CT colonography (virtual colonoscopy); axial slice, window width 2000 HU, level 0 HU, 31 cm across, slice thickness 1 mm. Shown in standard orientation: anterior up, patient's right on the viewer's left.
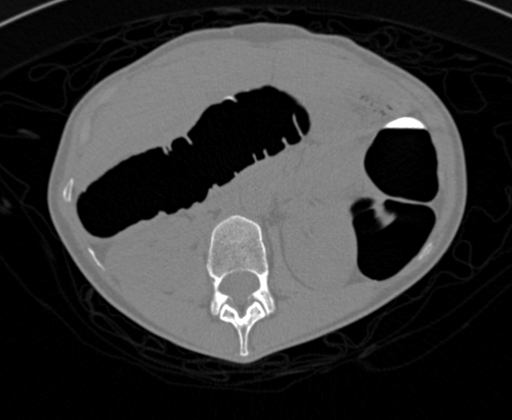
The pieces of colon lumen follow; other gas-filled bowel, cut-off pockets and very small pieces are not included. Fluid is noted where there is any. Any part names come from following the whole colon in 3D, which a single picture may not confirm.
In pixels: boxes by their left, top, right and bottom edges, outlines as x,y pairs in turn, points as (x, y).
The fluid lies against the anterior wall of the bowel, so the patient is prone.
Level: about 9 cm above the iliac crests. 3 separate pieces of colon lumen.
1. Transverse colon running into the right colic (hepatic) flexure, across the midline: outline (267,86,283,92,305,111,305,133,295,113,291,114,298,141,289,143,282,136,283,148,274,154,263,148,263,157,258,159,253,152,253,162,234,170,228,181,220,185,214,182,201,201,196,200,188,207,169,213,159,209,153,216,141,218,108,236,95,235,84,226,77,203,92,183,121,162,149,150,161,148,168,155,178,138,192,145,188,133,209,107,226,100,236,103,237,94); 3.8 cm wide.
2. Descending colon near the splenic flexure, on the patient's left: (l=352, t=200, r=434, b=279); 2.8 cm wide.
3. Transverse colon near the splenic flexure, on the patient's left: (l=365, t=117, r=437, b=201); 4.0 cm wide; fluid fills about 10%, tagged bright, near 1420 HU, up to 8 mm deep, fluid at (l=384, t=117, r=425, b=130).
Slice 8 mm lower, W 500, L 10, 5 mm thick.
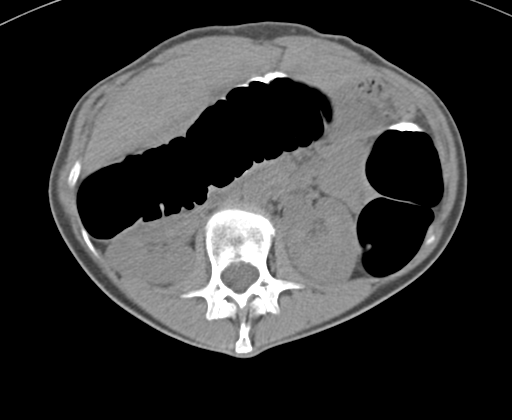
3 separate pieces of colon lumen.
1. Transverse colon running into the right colic (hepatic) flexure, across the midline: outline (276,79,321,100,322,105,315,102,321,130,308,143,302,145,293,131,294,148,281,146,274,157,252,158,225,184,206,184,204,199,192,199,191,207,181,204,166,214,159,200,159,216,145,219,142,213,108,237,90,232,79,206,87,180,127,158,187,139,204,112,219,101,229,103,232,91,253,82,271,87); 4.1 cm wide; gas-filled; some tagged residue lies along the wall.
2. Descending colon, on the patient's left: (l=358, t=199, r=432, b=275); 3.2 cm wide.
3. Transverse colon, on the patient's left: (l=367, t=125, r=441, b=204); 3.9 cm wide; fluid fills about 5%, tagged bright, near 820 HU, up to 5 mm deep, fluid at (l=391, t=125, r=419, b=132).
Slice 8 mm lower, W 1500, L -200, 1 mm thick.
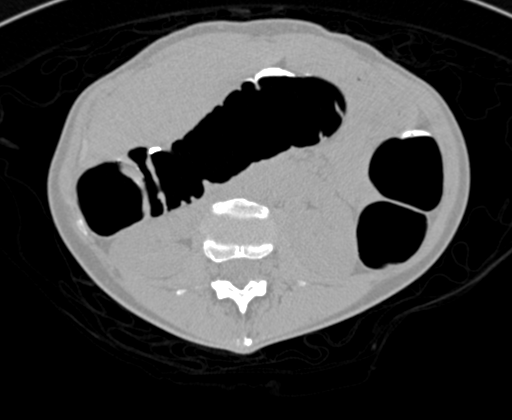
Colon lumen: 5 pieces.
1. Ascending colon near the right colic (hepatic) flexure, on the patient's right: (l=77, t=163, r=141, b=235); 3.5 cm wide.
2. Right colic (hepatic) flexure running into the ascending colon, on the patient's right: outline (137,148,146,149,144,164,157,189,156,198,159,200,162,207,162,212,158,215,154,216,151,214,151,204,146,187,146,182,144,179,145,176,139,165,129,156,129,152); 0.8 cm wide.
3. Transverse colon running into the right colic (hepatic) flexure, across the midline: outline (268,77,313,77,333,85,344,102,344,110,336,100,333,102,340,118,336,129,329,135,320,130,318,141,313,144,291,144,274,155,251,161,222,182,203,178,199,197,190,195,189,202,181,199,179,205,168,209,151,155,171,152,173,143,182,140,215,107,221,107,232,92,240,91,243,83,250,82,259,91,259,80); 4.2 cm wide; gas, with bright residue at its wall.
4. Descending colon, on the patient's left: (l=357, t=202, r=425, b=267); 3.5 cm wide.
5. Transverse colon, on the patient's left: (l=369, t=131, r=442, b=210); 4.0 cm wide; about 5% fluid, contrast-tagged, about 720 HU, up to 5 mm deep, fluid at (l=397, t=131, r=429, b=139).